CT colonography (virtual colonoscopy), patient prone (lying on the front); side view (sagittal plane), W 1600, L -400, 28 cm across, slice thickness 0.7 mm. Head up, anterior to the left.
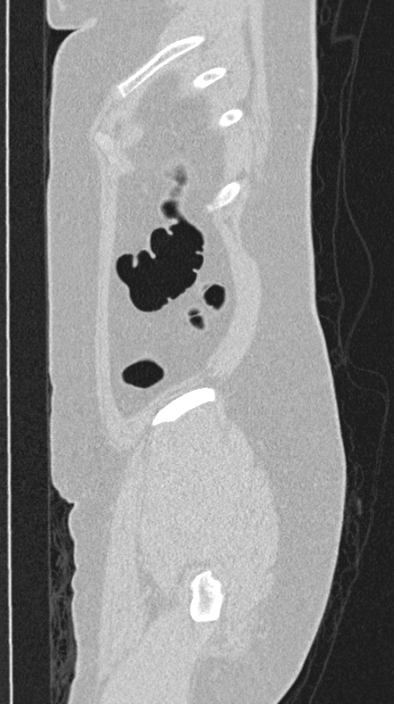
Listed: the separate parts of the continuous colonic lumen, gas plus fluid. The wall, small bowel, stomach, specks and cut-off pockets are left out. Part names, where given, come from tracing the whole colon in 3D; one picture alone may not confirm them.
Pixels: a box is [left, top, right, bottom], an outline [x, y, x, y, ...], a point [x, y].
The plane lies 15 cm left of the midline. 3 separate pieces of colon lumen.
1. Transverse colon: outline [179, 217, 201, 235, 201, 250, 194, 251, 202, 257, 201, 264, 198, 269, 191, 268, 195, 278, 190, 286, 173, 298, 167, 296, 166, 303, 159, 308, 144, 311, 135, 305, 128, 284, 120, 277, 118, 259, 131, 255, 133, 268, 139, 263, 141, 251, 154, 259, 152, 233, 163, 229, 172, 235, 171, 226, 179, 223]; 3.0 cm wide; no fluid.
2. Sigmoid colon near the descending colon: [123, 361, 162, 387]; 1.8 cm wide; filled with gas.
3. Transverse colon: [163, 202, 175, 216]; 0.7 cm wide; filled with gas.